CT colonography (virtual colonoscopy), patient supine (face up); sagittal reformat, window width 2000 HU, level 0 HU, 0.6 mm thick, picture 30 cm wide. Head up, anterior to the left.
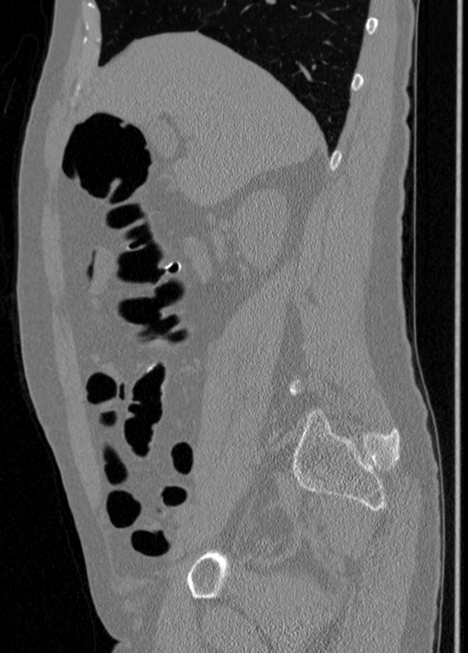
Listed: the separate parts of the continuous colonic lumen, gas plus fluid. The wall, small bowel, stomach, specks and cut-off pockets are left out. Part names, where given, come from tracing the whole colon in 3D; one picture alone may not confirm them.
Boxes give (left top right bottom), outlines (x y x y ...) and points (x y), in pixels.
The plane lies 6 cm right of the midline. 4 separate pieces of colon lumen.
Hepatic flexure at (63 114 150 203): 3.9 cm wide, no fluid. Ascending colon near the hepatic flexure at (107 205 141 227): 1.2 cm wide, no fluid. Ascending colon at outline (142 225 147 228 150 236 148 241 159 252 155 265 159 271 163 270 163 272 156 281 125 280 119 275 121 269 119 260 123 253 139 251 147 245 146 242 142 242 133 247 130 246 137 238 128 236 129 232): 1.9 cm wide, gas-filled, no fluid. Upper cecum or lowest ascending colon at outline (169 282 176 283 181 292 176 299 161 306 157 311 159 313 158 319 161 321 170 316 175 318 175 324 163 334 153 330 146 334 149 324 130 321 122 315 120 311 122 302 136 300 137 298 139 300 141 298 150 298 151 300 156 296 157 288): 1.6 cm wide, gas-filled, no fluid.